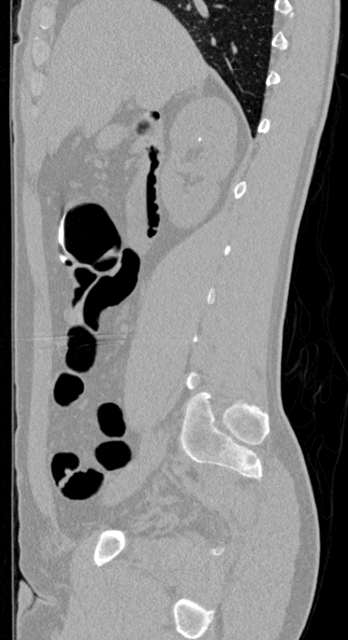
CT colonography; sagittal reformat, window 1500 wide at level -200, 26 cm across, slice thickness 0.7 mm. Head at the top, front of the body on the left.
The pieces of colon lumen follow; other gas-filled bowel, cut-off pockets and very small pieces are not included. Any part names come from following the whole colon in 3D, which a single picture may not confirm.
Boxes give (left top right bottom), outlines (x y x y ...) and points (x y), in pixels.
Patient prone: fluid settles along the front wall.
The plane lies 4 cm right of the midline. Colon lumen: one piece.
1. Transverse colon: (58 204 120 271); 3.9 cm wide; about 10% fluid, tagged (430 HU), fluid at (58 217 72 262).